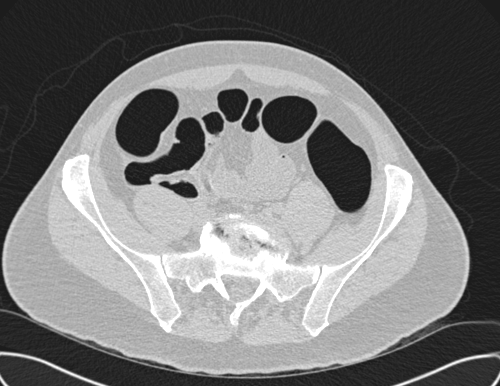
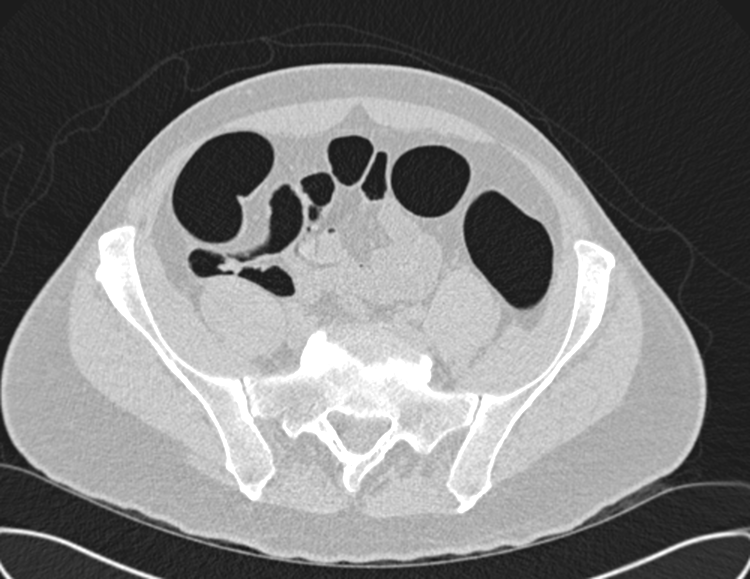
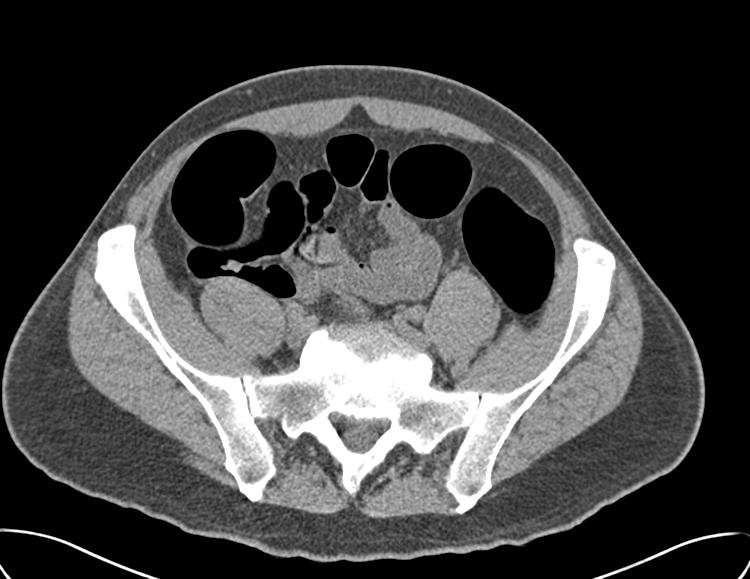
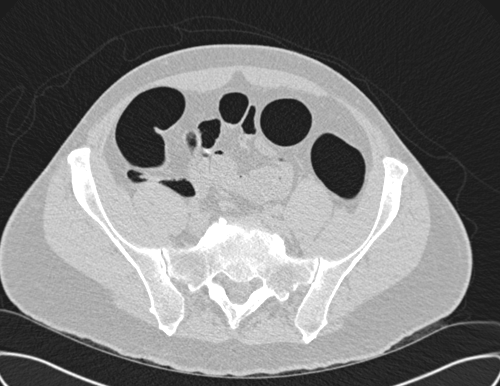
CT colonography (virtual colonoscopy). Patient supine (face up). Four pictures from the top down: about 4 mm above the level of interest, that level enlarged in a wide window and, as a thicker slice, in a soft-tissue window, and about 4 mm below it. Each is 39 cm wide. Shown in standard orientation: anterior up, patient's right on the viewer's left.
Level: about 5 cm below the iliac crests.
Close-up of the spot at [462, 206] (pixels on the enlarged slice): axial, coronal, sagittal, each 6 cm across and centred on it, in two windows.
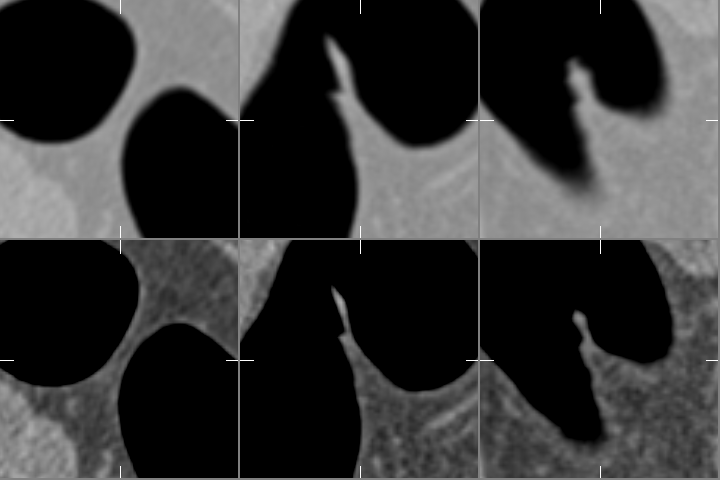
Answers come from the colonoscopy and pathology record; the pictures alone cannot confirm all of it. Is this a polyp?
Probably not a polyp: none was recorded in this colon on CT or at same-day colonoscopy.